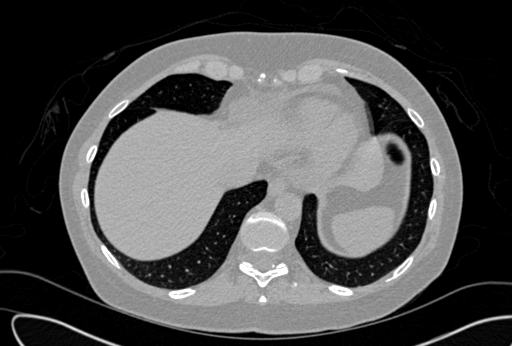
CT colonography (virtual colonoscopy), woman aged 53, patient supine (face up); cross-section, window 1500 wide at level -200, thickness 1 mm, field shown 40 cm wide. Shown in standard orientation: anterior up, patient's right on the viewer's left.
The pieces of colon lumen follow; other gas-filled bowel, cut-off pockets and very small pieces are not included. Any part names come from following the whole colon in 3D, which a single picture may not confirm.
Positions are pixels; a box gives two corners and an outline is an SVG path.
Height: about 18 cm above the iliac crests. One piece of colon lumen.
1. Left colic (splenic) flexure, on the patient's left: x1=388 y1=145 x2=402 y2=162; 0.7 cm wide; gas only.
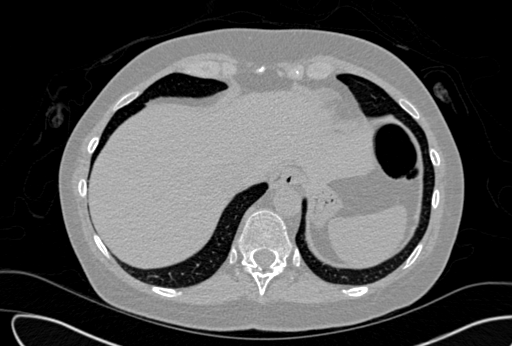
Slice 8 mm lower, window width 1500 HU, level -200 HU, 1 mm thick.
Colon lumen: one piece.
1. Left colic (splenic) flexure, on the patient's left: x1=375 y1=124 x2=416 y2=178; 2.9 cm wide; filled with gas.
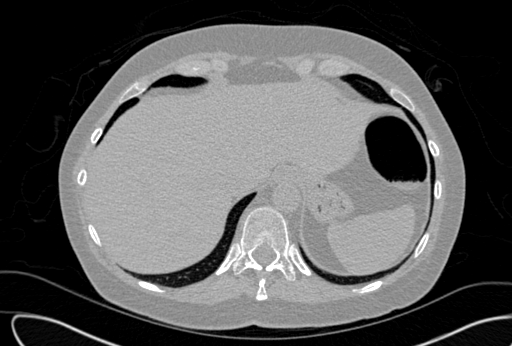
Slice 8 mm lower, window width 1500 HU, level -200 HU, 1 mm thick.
The open lumen of the colon shows in one place.
1. Left colic (splenic) flexure, on the patient's left: x1=365 y1=116 x2=426 y2=187; 3.9 cm wide; almost all gas.